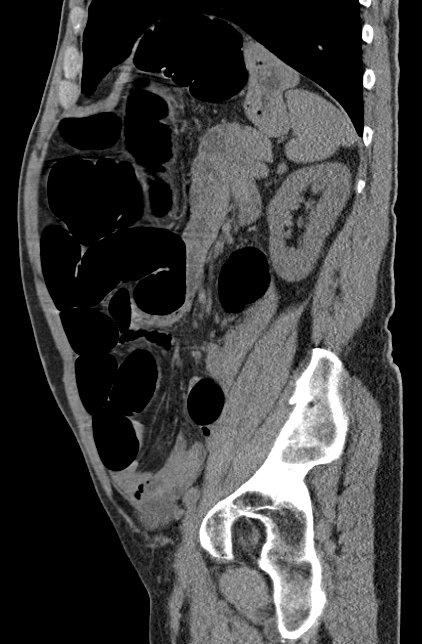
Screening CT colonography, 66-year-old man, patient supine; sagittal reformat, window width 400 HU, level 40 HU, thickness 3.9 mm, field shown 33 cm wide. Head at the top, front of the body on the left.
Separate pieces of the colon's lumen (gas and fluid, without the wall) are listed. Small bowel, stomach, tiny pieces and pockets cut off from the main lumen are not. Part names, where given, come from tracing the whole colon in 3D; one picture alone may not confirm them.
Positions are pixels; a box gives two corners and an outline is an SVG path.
The plane lies 6 cm left of the midline. The open lumen of the colon shows in 5 places.
Colonic loop at x1=49 y1=158 x2=137 y2=244: 5.0 cm wide, no fluid. Colonic loop at x1=129 y1=93 x2=167 y2=160: 2.7 cm wide, gas only. Colonic loop at x1=135 y1=15 x2=244 y2=99: 4.8 cm wide, gas-filled, no fluid. Colonic loop at x1=157 y1=194 x2=166 y2=208: 0.7 cm wide, filled with gas. Colonic loop at x1=219 y1=249 x2=268 y2=308: 3.3 cm wide, gas only.